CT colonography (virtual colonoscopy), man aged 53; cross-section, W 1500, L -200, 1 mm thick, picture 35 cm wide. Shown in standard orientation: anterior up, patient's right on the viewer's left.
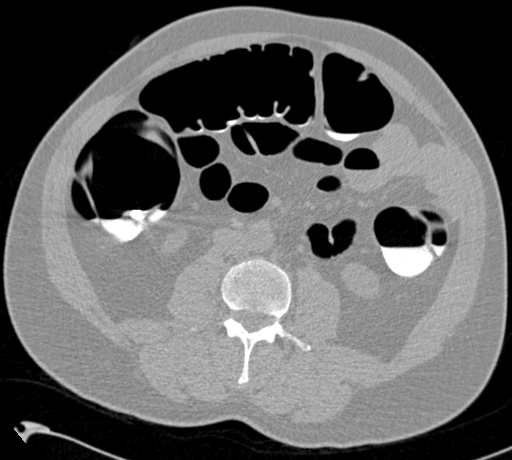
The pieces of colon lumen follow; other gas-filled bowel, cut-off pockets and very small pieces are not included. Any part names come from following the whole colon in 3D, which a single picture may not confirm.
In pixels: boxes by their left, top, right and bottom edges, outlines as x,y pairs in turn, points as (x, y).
The fluid lies against the back wall of the bowel, so the patient is supine.
Height: about 4 cm above the top of the iliac crests. Colon lumen: 4 pieces.
1. Upper cecum or lowest ascending colon, on the patient's right: outline (127,111,137,111,146,117,135,124,136,134,175,158,179,177,172,201,157,220,152,221,149,212,140,218,133,217,129,209,120,213,120,240,76,209,72,185,75,181,81,186,98,218,86,180,92,179,93,153,87,154,77,170,75,166,92,137,113,117); 5.0 cm wide; fluid fills about 10%, tagged (640 HU), fluid at (l=130, t=206, r=165, b=221) and (l=93, t=217, r=122, b=240).
2. Transverse colon, across the midline: (l=139, t=44, r=314, b=131); 4.0 cm wide; gas-filled; some tagged residue lies along the wall.
3. Transverse colon, on the patient's left: (l=323, t=53, r=392, b=140); 3.7 cm wide; 5% of it is fluid, tagged (760 HU), up to 8 mm deep, fluid at (l=327, t=129, r=361, b=140).
4. Descending colon, on the patient's left: outline (391,207,404,210,413,220,424,224,425,230,421,236,424,245,433,245,434,233,445,234,441,253,428,253,425,268,412,276,398,274,391,269,376,236,374,223,377,216); 3.0 cm wide; about 45% fluid, tagged bright, near 650 HU, up to 23 mm deep, fluid at (l=381, t=243, r=443, b=276).